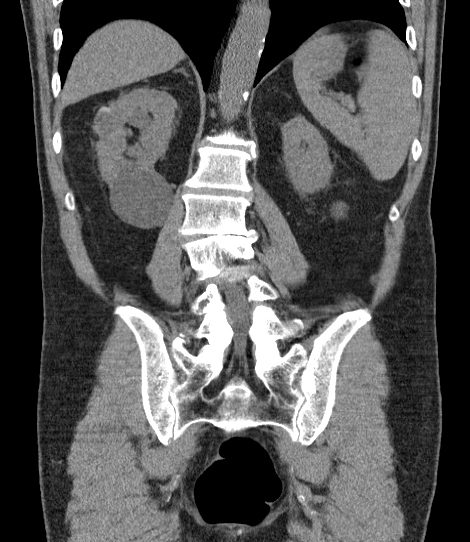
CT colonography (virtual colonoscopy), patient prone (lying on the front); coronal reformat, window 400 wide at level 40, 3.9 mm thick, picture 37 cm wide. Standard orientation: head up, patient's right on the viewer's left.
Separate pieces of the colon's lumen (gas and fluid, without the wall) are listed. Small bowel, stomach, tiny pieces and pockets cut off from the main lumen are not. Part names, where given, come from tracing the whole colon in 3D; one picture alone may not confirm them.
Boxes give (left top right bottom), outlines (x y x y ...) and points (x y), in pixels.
One piece of colon lumen.
Colon, near the midline, at (196 441 280 523): 4.8 cm wide, no fluid.